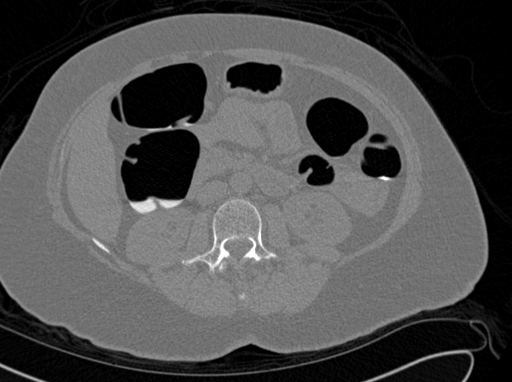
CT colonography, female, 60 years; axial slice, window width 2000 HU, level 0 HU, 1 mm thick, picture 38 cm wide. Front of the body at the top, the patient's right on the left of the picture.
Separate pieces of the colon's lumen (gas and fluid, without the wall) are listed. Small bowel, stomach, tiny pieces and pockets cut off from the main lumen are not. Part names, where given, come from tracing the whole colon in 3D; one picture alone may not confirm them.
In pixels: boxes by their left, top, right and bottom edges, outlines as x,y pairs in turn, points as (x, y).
Patient supine: fluid settles along the back wall.
Level: about 7 cm above the top of the iliac crests. Colon lumen: 6 pieces.
| Part | Side | Place | Width | Content |
| --- | --- | --- | --- | --- |
| transverse colon near the hepatic flexure | on the patient's right | (l=112, t=98, r=120, b=120) | 0.6 cm | gas-filled, no fluid |
| transverse colon running into the hepatic flexure | on the patient's right | (l=121, t=63, r=205, b=127) | 4.0 cm | gas only |
| ascending colon near the hepatic flexure | on the patient's right | (l=121, t=130, r=198, b=213) | 4.2 cm | about 10% fluid, tagged bright, near 670 HU, up to 13 mm deep, fluid at (l=130, t=196, r=183, b=213) |
| transverse colon | on the patient's left | (l=307, t=98, r=367, b=155) | 3.7 cm | gas only |
| descending colon | on the patient's left | (l=362, t=147, r=400, b=176) | 1.9 cm | gas, with bright residue at its wall |
| descending colon | on the patient's left | (l=370, t=135, r=385, b=141) | 0.6 cm | no fluid |